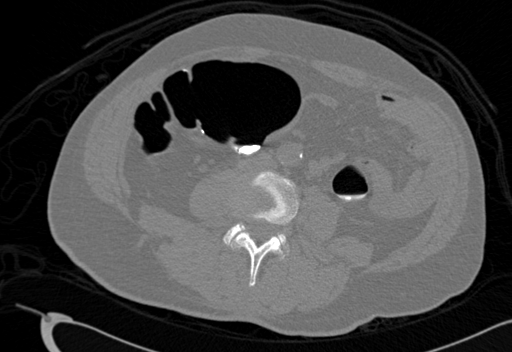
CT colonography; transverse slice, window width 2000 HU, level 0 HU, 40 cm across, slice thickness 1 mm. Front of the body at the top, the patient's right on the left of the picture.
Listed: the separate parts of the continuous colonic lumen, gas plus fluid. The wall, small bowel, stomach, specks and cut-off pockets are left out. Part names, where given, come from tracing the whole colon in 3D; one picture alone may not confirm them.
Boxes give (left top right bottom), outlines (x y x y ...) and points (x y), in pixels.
Patient supine (face up): fluid settles along the back wall.
Level: about 1 cm above the iliac crests. The open lumen of the colon shows in 3 places.
1. Ascending colon, on the patient's right: (135 92 169 152); 2.1 cm wide; filled with gas.
2. Stretch from the ascending colon to the cecum, near the midline: (164 60 300 153); 5.9 cm wide; under 5% fluid, tagged bright, near 1930 HU, up to 8 mm deep, fluid at (233 144 259 153).
3. Descending colon, on the patient's left: (333 167 366 199); 2.3 cm wide; about 20% fluid, tagged (490 HU), up to 6 mm deep, fluid at (338 192 364 199).